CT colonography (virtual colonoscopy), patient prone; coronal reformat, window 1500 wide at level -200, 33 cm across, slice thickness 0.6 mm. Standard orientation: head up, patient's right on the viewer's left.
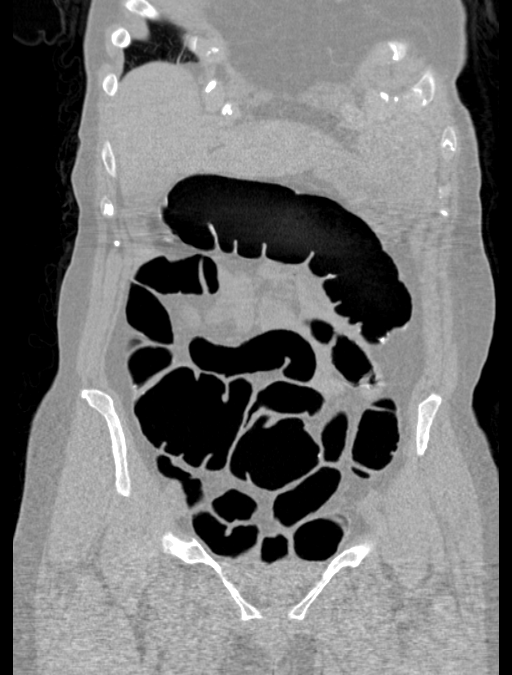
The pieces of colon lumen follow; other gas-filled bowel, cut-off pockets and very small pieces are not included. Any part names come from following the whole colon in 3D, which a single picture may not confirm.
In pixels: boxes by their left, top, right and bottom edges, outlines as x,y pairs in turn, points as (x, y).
Colon lumen: 7 pieces.
1. Loop of colon, on the patient's right: (l=129, t=347, r=170, b=383); 1.8 cm wide; filled with gas.
2. Loop of colon, on the patient's right: outline (179,367,191,370,196,381,201,374,221,381,224,391,220,399,224,404,229,400,230,382,242,379,250,385,240,424,219,469,207,467,212,452,194,466,184,459,183,452,175,455,166,451,165,440,155,446,144,434,136,415,135,406,141,397); 4.5 cm wide; no fluid.
3. Loop of colon, across the midline: outline (194,176,277,184,296,196,340,205,367,225,391,259,410,298,409,318,372,341,362,333,361,320,351,323,349,315,338,313,342,301,333,302,324,283,339,274,318,275,309,264,316,253,330,254,327,243,331,249,345,243,309,229,312,222,295,218,293,207,275,209,276,216,265,208,263,226,275,222,266,229,276,234,273,243,317,245,301,262,268,257,265,241,257,257,233,248,226,252,209,219,212,248,184,242,163,213,176,184); 3.9 cm wide; gas, with bright residue at its wall.
4. Loop of colon, near the midline: (l=230, t=417, r=318, b=490); 3.7 cm wide; gas only.
5. Loop of colon, on the patient's left: (l=294, t=519, r=342, b=559); 2.5 cm wide; no fluid.
6. Loop of colon, on the patient's left: (l=353, t=410, r=398, b=469); 2.5 cm wide; filled with gas.
7. Loop of colon, on the patient's left: (l=374, t=400, r=394, b=409); 0.5 cm wide; gas-filled, no fluid.